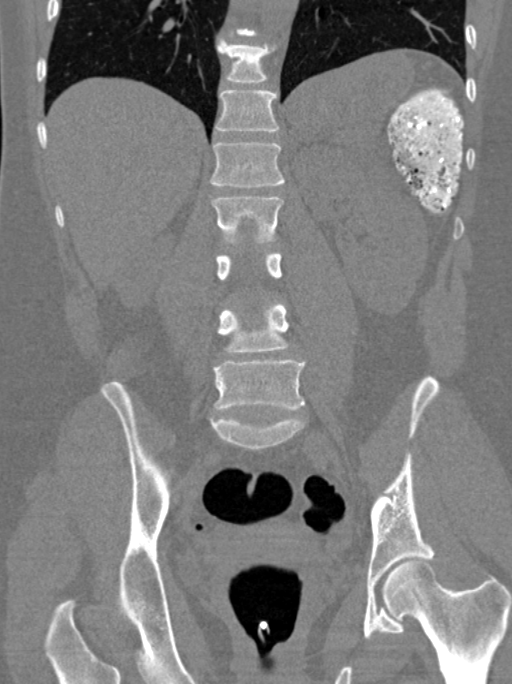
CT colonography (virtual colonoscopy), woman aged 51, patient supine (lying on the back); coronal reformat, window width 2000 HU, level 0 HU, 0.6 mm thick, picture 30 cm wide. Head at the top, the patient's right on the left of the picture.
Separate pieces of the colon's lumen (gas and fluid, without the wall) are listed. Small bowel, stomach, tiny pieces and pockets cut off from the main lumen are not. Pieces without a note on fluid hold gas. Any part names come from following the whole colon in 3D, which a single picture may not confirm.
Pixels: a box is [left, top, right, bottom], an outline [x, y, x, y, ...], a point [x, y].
Colon lumen: 4 pieces.
Sigmoid colon near the rectum, near the midline, at [203, 470, 291, 523]: 2.5 cm wide. Rectum, near the midline, at [230, 567, 299, 657]: 3.8 cm wide, gas, with bright residue at its wall. Sigmoid colon, on the patient's left, at [304, 476, 344, 531]: 1.5 cm wide. Descending colon near the left colic (splenic) flexure, on the patient's left, at [388, 89, 463, 212]: 4.1 cm wide, fluid-filled, almost no gas, contrast-tagged, about 580 HU.